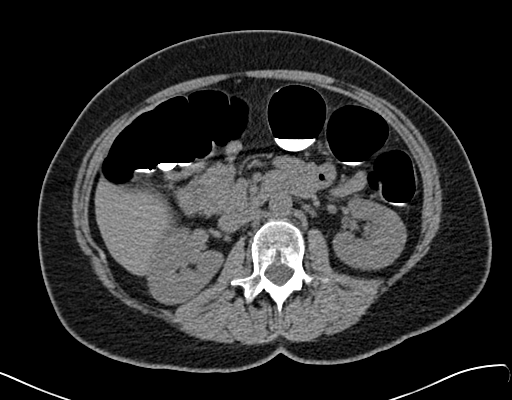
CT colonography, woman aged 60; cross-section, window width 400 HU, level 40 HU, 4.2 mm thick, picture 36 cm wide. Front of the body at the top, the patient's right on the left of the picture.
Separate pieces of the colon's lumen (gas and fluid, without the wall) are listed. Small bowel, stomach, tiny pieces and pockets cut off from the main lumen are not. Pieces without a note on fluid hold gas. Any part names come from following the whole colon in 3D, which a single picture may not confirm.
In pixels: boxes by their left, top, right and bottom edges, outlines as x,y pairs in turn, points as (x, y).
Patient supine (face up): fluid settles along the back wall.
Height: about 8 cm above the top of the iliac crests. The open lumen of the colon shows in 4 places.
| Part | Side | Place | Width | Content |
| --- | --- | --- | --- | --- |
| colonic loop | on the patient's right | outline (202,92,223,95,230,110,234,100,240,105,243,119,235,134,222,142,211,138,209,150,202,156,195,155,188,165,162,169,155,164,150,171,134,168,121,178,106,172,105,162,115,141,139,117,175,98,183,98,190,107,190,97) | 4.3 cm | a little fluid, contrast-tagged, about 1560 HU, up to 6 mm deep, fluid at (l=157, t=162, r=180, b=169) |
| colonic loop | near the midline | (l=269, t=86, r=324, b=150) | 3.9 cm | about 10% fluid, tagged bright, near 1260 HU, up to 10 mm deep, fluid at (l=276, t=137, r=313, b=150) |
| colonic loop | on the patient's left | (l=328, t=107, r=387, b=160) | 3.6 cm | gas-filled; some tagged residue lies along the wall |
| colonic loop | on the patient's left | (l=376, t=152, r=413, b=201) | 2.1 cm | gas |